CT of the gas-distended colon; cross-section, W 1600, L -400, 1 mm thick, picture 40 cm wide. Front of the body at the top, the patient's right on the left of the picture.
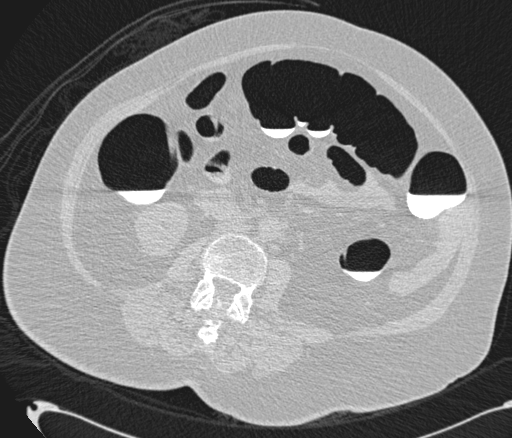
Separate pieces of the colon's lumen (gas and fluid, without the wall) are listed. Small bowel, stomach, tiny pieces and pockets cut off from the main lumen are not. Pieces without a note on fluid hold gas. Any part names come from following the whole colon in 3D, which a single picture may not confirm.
Pixels: a box is [left, top, right, bottom], an outline [x, y, x, y, ...], a point [x, y].
The fluid lies against the posterior wall of the bowel, so the patient is supine (face up).
Height: about 5 cm above the top of the iliac crests. 5 separate pieces of colon lumen.
1. Ascending colon, on the patient's right: [98, 114, 176, 203]; 5.5 cm wide; about 10% fluid, contrast-tagged, about 960 HU, up to 12 mm deep, fluid at [117, 188, 163, 203].
2. Ascending colon, on the patient's right: [179, 132, 191, 159]; 0.9 cm wide.
3. Transverse colon, on the patient's left: outline [284, 60, 328, 66, 341, 77, 345, 73, 358, 76, 374, 89, 376, 96, 387, 99, 412, 129, 416, 142, 404, 171, 394, 176, 369, 165, 357, 155, 355, 145, 337, 139, 331, 123, 328, 133, 315, 136, 309, 133, 309, 122, 294, 115, 293, 130, 288, 134, 266, 133, 251, 111, 242, 80, 259, 63, 269, 61, 272, 66]; 4.6 cm wide; under 5% fluid, contrast-tagged, about 1080 HU, up to 8 mm deep, fluid at [262, 127, 293, 136] and [309, 128, 329, 136].
4. Descending colon, on the patient's left: [340, 239, 389, 280]; 2.8 cm wide; 20% of it is fluid, contrast-tagged, about 880 HU, up to 9 mm deep, fluid at [345, 269, 379, 280].
5. Transverse colon, on the patient's left: [409, 152, 465, 218]; 4.1 cm wide; about 35% fluid, contrast-tagged, about 1210 HU, up to 21 mm deep, fluid at [409, 192, 464, 218].
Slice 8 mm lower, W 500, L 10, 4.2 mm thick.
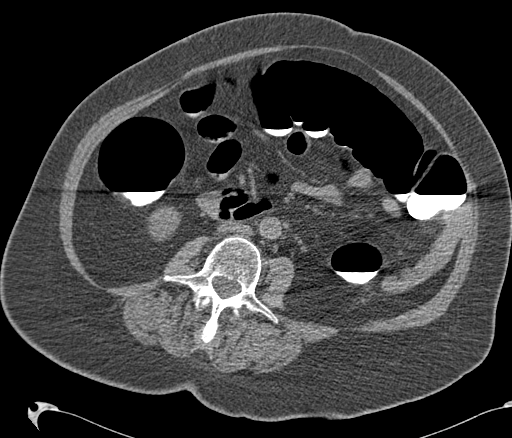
The open lumen of the colon shows in 5 places.
1. Ascending colon, on the patient's right: [99, 118, 183, 204]; 4.8 cm wide; about 10% fluid, tagged bright, near 560 HU, up to 13 mm deep, fluid at [111, 188, 162, 204].
2. Transverse colon, on the patient's left: outline [279, 62, 307, 62, 356, 77, 386, 98, 411, 124, 422, 147, 410, 174, 411, 214, 407, 203, 388, 188, 384, 177, 365, 166, 353, 154, 352, 146, 336, 141, 330, 125, 325, 127, 324, 134, 313, 136, 304, 128, 304, 119, 296, 120, 289, 113, 288, 132, 273, 134, 266, 130, 256, 93, 264, 75]; 4.8 cm wide; about 5% fluid, tagged (790 HU), fluid at [266, 127, 289, 134], [307, 128, 326, 136] and [396, 191, 411, 214].
3. Descending colon, on the patient's left: [332, 244, 379, 282]; 2.9 cm wide; about 25% fluid, contrast-tagged, about 870 HU, up to 10 mm deep, fluid at [337, 270, 375, 282].
4. Transverse colon, on the patient's left: [414, 152, 432, 180]; 0.5 cm wide.
5. Transverse colon, on the patient's left: [415, 156, 465, 218]; 3.3 cm wide; 45% of it is fluid, tagged (1250 HU), up to 21 mm deep, fluid at [415, 192, 464, 218].
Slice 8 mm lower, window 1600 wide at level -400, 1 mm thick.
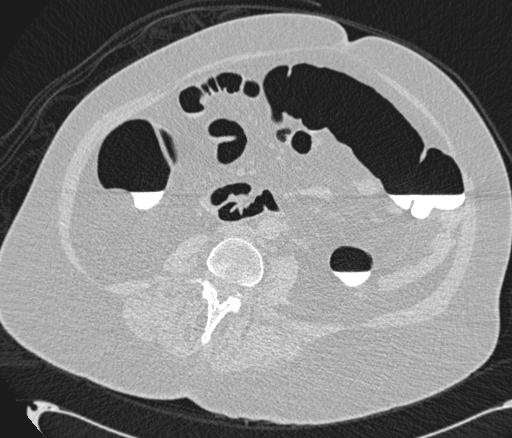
Colon lumen: 4 pieces.
1. Ascending colon, on the patient's right: [98, 120, 169, 210]; 5.2 cm wide; 15% of it is fluid, contrast-tagged, about 970 HU, up to 19 mm deep, fluid at [106, 187, 162, 210].
2. Ascending colon, on the patient's right: [162, 132, 174, 160]; 0.5 cm wide.
3. Transverse colon, on the patient's left: outline [299, 64, 342, 73, 388, 101, 419, 136, 423, 144, 419, 163, 431, 148, 453, 160, 461, 177, 462, 201, 453, 208, 433, 207, 426, 216, 417, 217, 395, 202, 381, 179, 327, 126, 309, 128, 300, 117, 285, 110, 276, 120, 264, 80, 280, 66, 287, 67, 288, 78, 292, 68]; 4.8 cm wide; fluid fills about 10%, tagged (1000 HU), up to 20 mm deep, fluid at [390, 192, 463, 217].
4. Descending colon, on the patient's left: [331, 247, 371, 285]; 2.7 cm wide; about 30% fluid, contrast-tagged, about 920 HU, up to 13 mm deep, fluid at [334, 269, 369, 285].